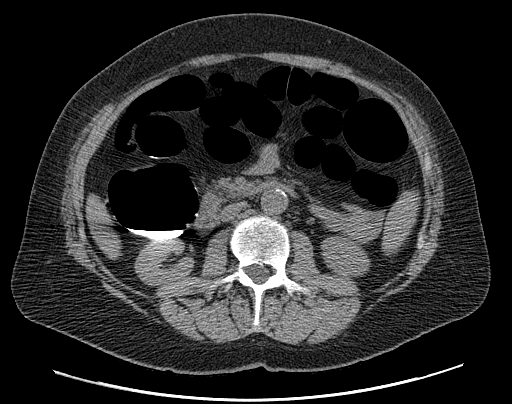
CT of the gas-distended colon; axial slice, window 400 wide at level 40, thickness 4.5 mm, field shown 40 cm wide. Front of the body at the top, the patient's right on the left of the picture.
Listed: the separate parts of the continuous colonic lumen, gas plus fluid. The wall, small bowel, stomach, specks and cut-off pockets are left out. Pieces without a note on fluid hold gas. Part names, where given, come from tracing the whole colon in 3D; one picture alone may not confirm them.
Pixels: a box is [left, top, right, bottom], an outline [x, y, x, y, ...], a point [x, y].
The fluid lies against the posterior wall of the bowel, so the patient is supine.
Level: about 7 cm above the iliac crests. 5 separate pieces of colon lumen.
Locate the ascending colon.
On the patient's right, [109, 170, 195, 240], 4.7 cm wide, about 10% fluid, contrast-tagged, about 1290 HU, up to 12 mm deep, fluid at [128, 226, 181, 240].
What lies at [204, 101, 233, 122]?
Transverse colon, 1.6 cm wide.
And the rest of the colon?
Right colic (hepatic) flexure, on the patient's right, [137, 117, 180, 155], 2.9 cm wide.
Transverse colon, on the patient's right, [213, 75, 230, 84], 0.7 cm wide.
Descending colon, on the patient's left, [344, 100, 406, 160], 4.3 cm wide.
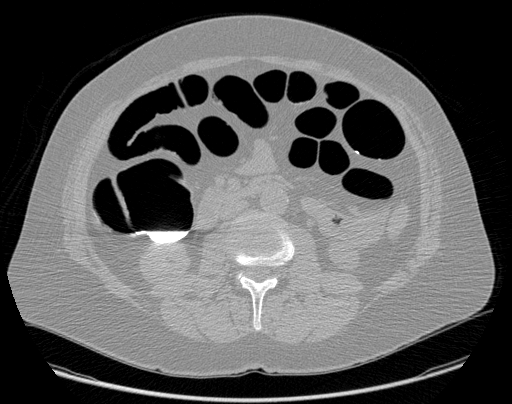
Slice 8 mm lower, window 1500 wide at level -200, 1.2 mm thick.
Colon lumen: 3 pieces.
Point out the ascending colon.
On the patient's right, outline [105, 179, 109, 179, 117, 203, 124, 217, 124, 221, 128, 228, 133, 231, 122, 232, 115, 230, 104, 222, 97, 211, 96, 206, 94, 205, 93, 196, 98, 184], 1.8 cm wide; on the patient's right, [117, 159, 192, 243], 4.7 cm wide, 15% of it is fluid, contrast-tagged, about 1870 HU, up to 14 mm deep, fluid at [137, 226, 185, 243].
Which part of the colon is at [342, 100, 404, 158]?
Descending colon, 4.0 cm wide.
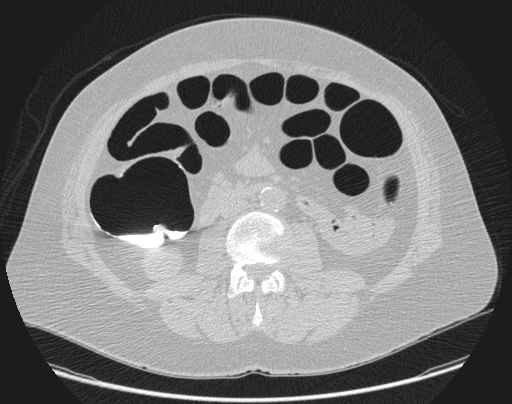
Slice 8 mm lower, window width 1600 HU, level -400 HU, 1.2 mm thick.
3 separate pieces of colon lumen.
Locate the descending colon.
On the patient's left, [340, 100, 401, 156], 4.2 cm wide; on the patient's left, [386, 179, 396, 197], 0.8 cm wide.
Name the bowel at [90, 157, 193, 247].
Ascending colon running into the cecum, 6.1 cm wide, about 15% fluid, tagged bright, near 1360 HU, up to 18 mm deep, fluid at [111, 225, 184, 247].